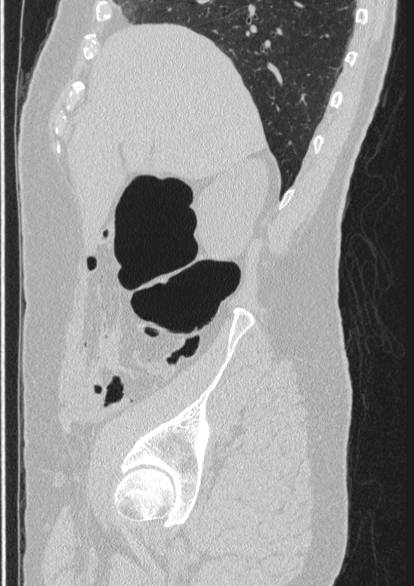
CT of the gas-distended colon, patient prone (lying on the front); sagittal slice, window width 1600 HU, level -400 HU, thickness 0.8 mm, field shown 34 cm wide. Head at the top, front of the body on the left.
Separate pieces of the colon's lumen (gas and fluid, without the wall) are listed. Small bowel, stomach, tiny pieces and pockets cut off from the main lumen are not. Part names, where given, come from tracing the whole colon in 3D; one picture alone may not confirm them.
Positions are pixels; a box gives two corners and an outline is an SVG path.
The plane lies 8 cm right of the midline. The open lumen of the colon shows in 2 places.
Ascending colon near the cecum at x1=115 y1=176 x2=197 y2=289: 6.4 cm wide, gas-filled, no fluid. Cecum at outline M202 260L232 262L238 267L239 278L234 290L220 300L213 316L200 328L196 325L191 331H173L135 312L131 302L134 293L157 284L165 285L170 278Z: 4.5 cm wide, gas-filled, no fluid.